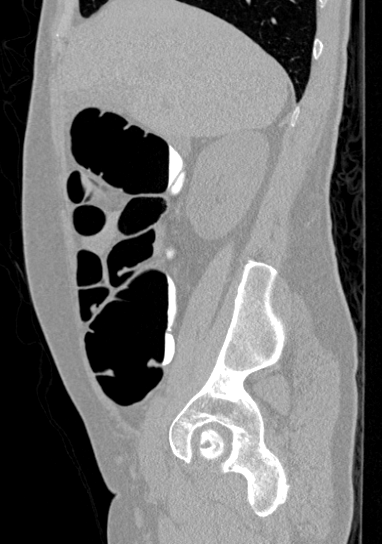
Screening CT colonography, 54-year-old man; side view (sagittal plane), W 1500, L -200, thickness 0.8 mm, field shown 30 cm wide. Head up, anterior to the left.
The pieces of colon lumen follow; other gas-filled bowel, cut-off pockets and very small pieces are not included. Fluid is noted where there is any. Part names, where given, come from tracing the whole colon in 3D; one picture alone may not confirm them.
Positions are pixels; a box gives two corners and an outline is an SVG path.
The fluid lies against the posterior wall of the bowel, so the patient is supine.
The plane lies 7 cm right of the midline. 2 separate pieces of colon lumen.
Colonic loop at x1=71 y1=109 x2=183 y2=194: 4.4 cm wide, about 10% fluid, tagged bright, near 800 HU, up to 15 mm deep, fluid at x1=165 y1=147 x2=183 y2=190. Colonic loop at x1=85 y1=270 x2=175 y2=405: 5.2 cm wide, fluid fills about 10%, tagged (910 HU), up to 12 mm deep, fluid at x1=161 y1=278 x2=175 y2=366.